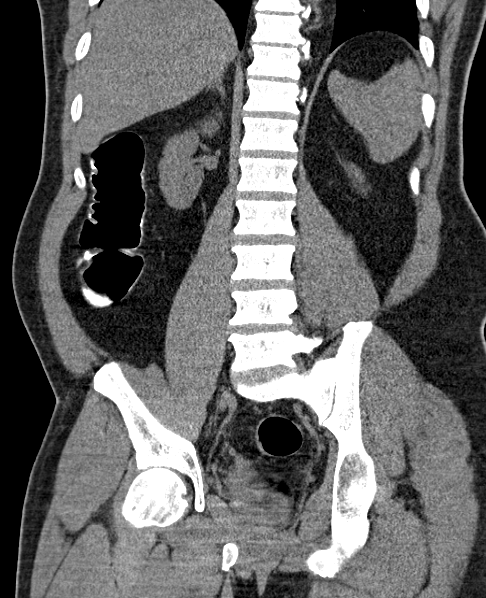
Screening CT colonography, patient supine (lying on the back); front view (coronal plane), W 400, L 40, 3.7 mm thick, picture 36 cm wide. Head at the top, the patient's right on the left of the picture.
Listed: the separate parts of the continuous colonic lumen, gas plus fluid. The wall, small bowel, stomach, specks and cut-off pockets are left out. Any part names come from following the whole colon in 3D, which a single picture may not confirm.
Positions are pixels; a box gives two corners and an outline is an SVG path.
The open lumen of the colon shows in 2 places.
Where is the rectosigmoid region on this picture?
x1=260 y1=418 x2=300 y2=454, 2.5 cm wide, no fluid.
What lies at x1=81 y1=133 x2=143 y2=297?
Stretch from the hepatic flexure to the cecum-ascending junction, 3.3 cm wide, gas-filled; some tagged residue lies along the wall.